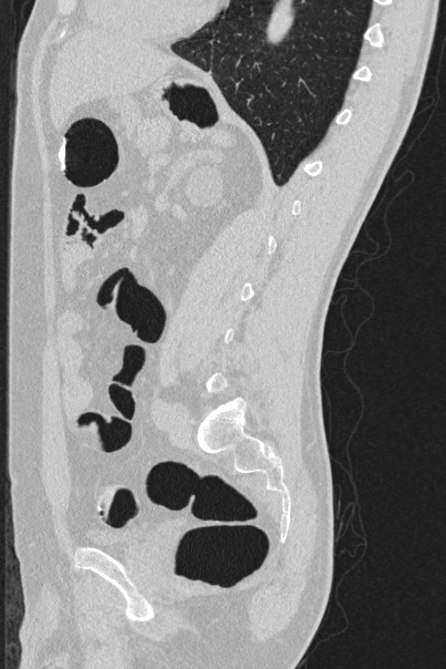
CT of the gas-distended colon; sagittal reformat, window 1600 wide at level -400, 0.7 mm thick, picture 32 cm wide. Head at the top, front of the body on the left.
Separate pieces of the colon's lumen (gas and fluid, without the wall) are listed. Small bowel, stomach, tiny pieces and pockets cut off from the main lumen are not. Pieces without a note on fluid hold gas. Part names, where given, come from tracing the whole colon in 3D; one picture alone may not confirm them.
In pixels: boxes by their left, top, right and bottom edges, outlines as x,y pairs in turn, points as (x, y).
The fluid lies against the anterior wall of the bowel, so the patient is prone.
The plane lies 3 cm left of the midline. The open lumen of the colon shows in 4 places.
Transverse colon at (l=59, t=119, r=117, b=186): 3.8 cm wide, 5% of it is fluid, tagged (790 HU), up to 6 mm deep, fluid at (l=59, t=142, r=67, b=168). Sigmoid colon at (l=107, t=490, r=135, b=527): 1.7 cm wide. Rectum near the sigmoid colon at outline (167,462,183,464,199,478,216,476,251,504,255,516,246,520,205,520,192,511,196,497,193,493,187,503,176,510,153,501,147,490,148,476,154,466): 3.2 cm wide. Rectum at (l=176, t=525, r=267, b=586): 4.3 cm wide.